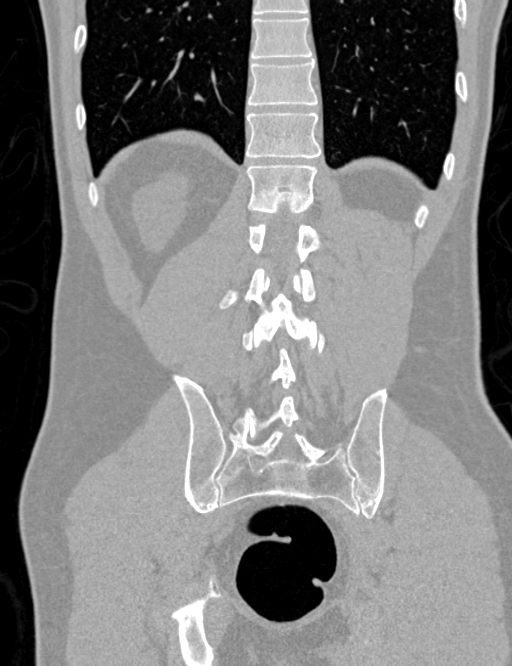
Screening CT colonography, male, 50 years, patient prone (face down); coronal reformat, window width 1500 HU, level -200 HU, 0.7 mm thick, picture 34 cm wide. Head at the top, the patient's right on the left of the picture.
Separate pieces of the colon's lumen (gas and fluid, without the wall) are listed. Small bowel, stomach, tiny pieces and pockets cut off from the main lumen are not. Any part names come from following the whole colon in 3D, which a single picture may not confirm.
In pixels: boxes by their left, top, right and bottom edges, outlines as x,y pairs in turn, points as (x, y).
The open lumen of the colon shows in one place.
| Part | Side | Place | Width | Content |
| --- | --- | --- | --- | --- |
| rectum near the sigmoid colon | near the midline | (l=236, t=506, r=335, b=621) | 4.7 cm | no fluid |